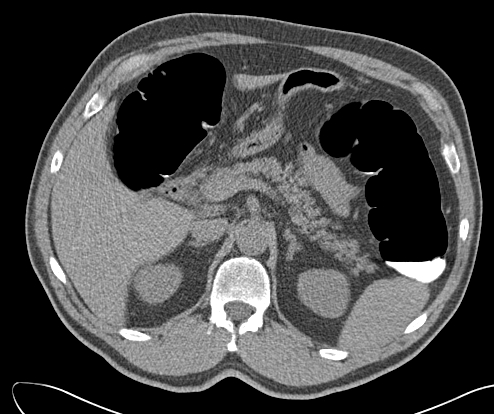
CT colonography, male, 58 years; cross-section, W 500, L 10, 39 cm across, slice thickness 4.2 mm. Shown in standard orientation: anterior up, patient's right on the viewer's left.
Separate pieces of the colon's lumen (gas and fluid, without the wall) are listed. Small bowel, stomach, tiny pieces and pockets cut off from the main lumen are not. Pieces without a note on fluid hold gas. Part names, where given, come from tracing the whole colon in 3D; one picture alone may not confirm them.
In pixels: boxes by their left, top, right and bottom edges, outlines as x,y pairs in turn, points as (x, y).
The fluid lies against the posterior wall of the bowel, so the patient is supine (lying on the back).
The slice lies about 13 cm above the iliac crests. Colon lumen: 2 pieces.
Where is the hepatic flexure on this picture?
On the patient's right, outline (195,54,211,57,222,67,224,82,218,118,214,123,206,119,197,122,205,135,172,172,150,169,161,178,157,184,131,186,117,162,121,108,135,92,142,101,149,99,139,85,150,75,154,77,154,72,166,78,168,72,163,64), 5.4 cm wide.
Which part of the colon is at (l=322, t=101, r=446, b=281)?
Descending colon running into the left colic (splenic) flexure, 5.0 cm wide, fluid fills about 10%, contrast-tagged, about 580 HU, up to 22 mm deep, fluid at (l=386, t=254, r=442, b=281).